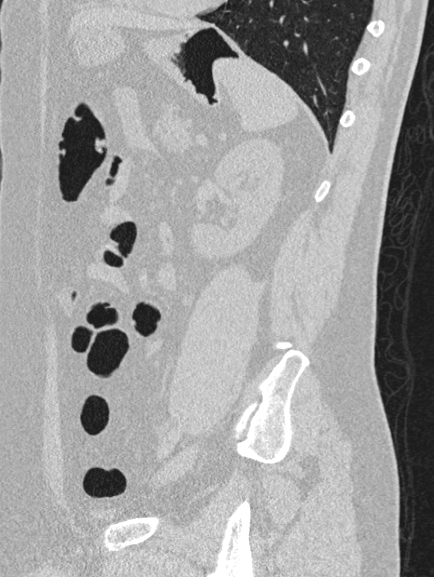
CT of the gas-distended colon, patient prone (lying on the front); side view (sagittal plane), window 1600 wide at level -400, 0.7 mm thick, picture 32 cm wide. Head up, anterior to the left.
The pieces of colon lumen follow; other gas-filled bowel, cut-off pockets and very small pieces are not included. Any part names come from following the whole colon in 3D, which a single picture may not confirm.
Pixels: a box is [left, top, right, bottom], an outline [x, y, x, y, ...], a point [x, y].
The plane lies 5 cm left of the midline. Colon lumen: 4 pieces.
1. Transverse colon: outline [82, 104, 98, 121, 103, 132, 103, 137, 94, 138, 94, 149, 102, 153, 104, 148, 105, 152, 76, 199, 67, 200, 63, 197, 59, 177, 60, 155, 64, 157, 66, 149, 60, 148, 59, 144, 64, 141, 62, 134, 68, 119, 76, 122, 82, 119, 75, 112]; 2.4 cm wide; gas only.
2. Sigmoid colon: [81, 395, 108, 434]; 1.9 cm wide; no fluid.
3. Sigmoid colon: [84, 468, 125, 496]; 2.0 cm wide; gas-filled, no fluid.
4. Sigmoid colon: [87, 330, 128, 375]; 2.4 cm wide; no fluid.